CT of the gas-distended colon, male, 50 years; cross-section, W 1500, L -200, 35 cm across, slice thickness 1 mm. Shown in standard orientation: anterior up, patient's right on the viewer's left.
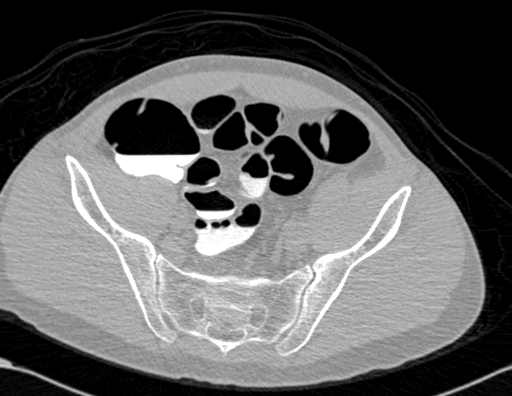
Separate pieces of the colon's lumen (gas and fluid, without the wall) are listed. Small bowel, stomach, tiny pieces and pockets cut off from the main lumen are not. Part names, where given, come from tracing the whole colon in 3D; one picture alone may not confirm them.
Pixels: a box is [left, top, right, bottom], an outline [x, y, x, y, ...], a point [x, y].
Position: supine (face up), as the fluid layers on the posterior side.
Level: about 8 cm below the top of the iliac crests. 2 separate pieces of colon lumen.
1. Cecum, on the patient's right: [105, 99, 199, 181]; 4.5 cm wide; 30% of it is fluid, contrast-tagged, about 1150 HU, up to 20 mm deep, fluid at [116, 152, 196, 181].
2. Sigmoid colon, on the patient's left: outline [340, 110, 355, 117, 368, 134, 367, 148, 347, 162, 335, 162, 318, 157, 304, 143, 299, 132, 303, 124, 310, 127, 316, 123, 320, 129, 318, 141, 326, 155, 330, 147, 330, 136, 326, 126]; 2.5 cm wide; gas-filled, no fluid.